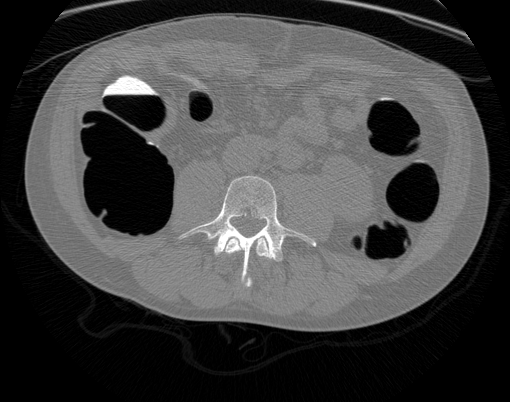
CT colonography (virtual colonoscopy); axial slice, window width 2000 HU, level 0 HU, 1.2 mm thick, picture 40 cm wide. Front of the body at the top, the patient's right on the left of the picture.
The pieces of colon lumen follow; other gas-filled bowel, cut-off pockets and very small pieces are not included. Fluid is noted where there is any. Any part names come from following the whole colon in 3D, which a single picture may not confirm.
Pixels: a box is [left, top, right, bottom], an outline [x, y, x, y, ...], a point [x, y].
Patient prone (face down): fluid settles along the front wall.
Level: about 3 cm above the iliac crests. 5 separate pieces of colon lumen.
1. Cecum near the ascending colon, on the patient's right: [81, 112, 173, 234]; 6.0 cm wide; gas-filled; some tagged residue lies along the wall.
2. Cecum, on the patient's right: [103, 76, 164, 130]; 3.3 cm wide; about 35% fluid, tagged (1010 HU), up to 16 mm deep, fluid at [104, 76, 156, 96].
3. Descending colon, on the patient's left: [366, 222, 406, 258]; 2.1 cm wide.
4. Transverse colon, on the patient's left: [368, 101, 419, 154]; 3.3 cm wide; gas, with bright residue at its wall.
5. Transverse colon, on the patient's left: [386, 164, 438, 221]; 3.9 cm wide.